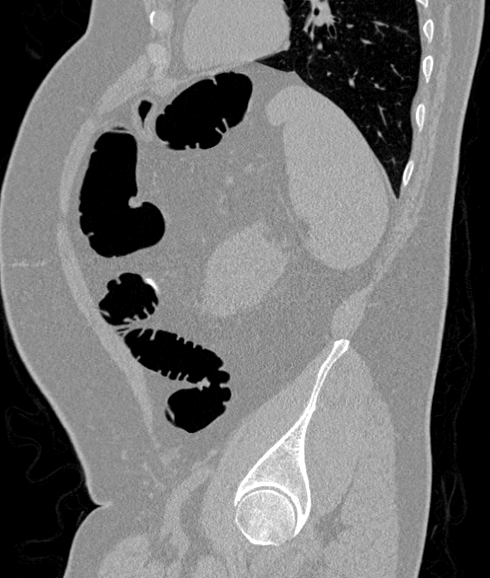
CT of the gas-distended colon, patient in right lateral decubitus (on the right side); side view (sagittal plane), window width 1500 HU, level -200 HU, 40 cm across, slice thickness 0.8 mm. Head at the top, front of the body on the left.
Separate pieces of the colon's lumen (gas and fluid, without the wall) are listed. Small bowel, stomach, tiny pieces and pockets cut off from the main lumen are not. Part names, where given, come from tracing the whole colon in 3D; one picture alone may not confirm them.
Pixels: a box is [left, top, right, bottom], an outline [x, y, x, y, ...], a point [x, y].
The plane lies 8 cm left of the midline. Colon lumen: 4 pieces.
1. Transverse colon: [79, 132, 164, 256]; 4.0 cm wide; no fluid.
2. Descending colon: [99, 273, 157, 324]; 2.8 cm wide; gas, with bright residue at its wall.
3. Sigmoid colon near the descending colon: outline [139, 328, 138, 337, 146, 329, 152, 329, 150, 340, 158, 330, 175, 333, 176, 340, 182, 337, 184, 344, 190, 341, 193, 348, 199, 345, 222, 362, 217, 369, 229, 376, 218, 386, 227, 388, 230, 396, 221, 403, 223, 411, 204, 427, 189, 432, 169, 420, 166, 411, 173, 422, 175, 414, 169, 397, 183, 389, 201, 391, 211, 383, 206, 376, 190, 382, 187, 373, 179, 380, 180, 371, 171, 379, 170, 370, 165, 376, 160, 369, 143, 365, 138, 360, 141, 356, 135, 357, 125, 341, 130, 331]; 3.2 cm wide; gas-filled, no fluid.
4. Left colic (splenic) flexure running into the transverse colon: [156, 72, 251, 149]; 4.0 cm wide; filled with gas.